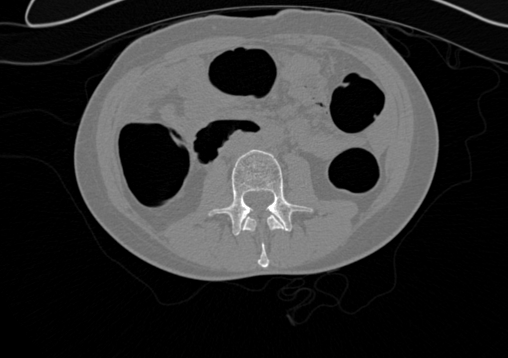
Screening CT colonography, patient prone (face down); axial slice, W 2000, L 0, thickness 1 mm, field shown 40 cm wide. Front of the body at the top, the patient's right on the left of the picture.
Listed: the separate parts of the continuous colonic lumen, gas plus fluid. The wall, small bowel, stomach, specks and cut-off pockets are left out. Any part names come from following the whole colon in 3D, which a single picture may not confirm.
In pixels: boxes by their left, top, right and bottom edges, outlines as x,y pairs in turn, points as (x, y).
Height: about 6 cm above the top of the iliac crests. Colon lumen: 4 pieces.
1. Ascending colon, on the patient's right: (l=119, t=124, r=188, b=205); 4.8 cm wide; gas only.
2. Transverse colon, near the midline: (l=209, t=48, r=275, b=97); 3.6 cm wide; gas-filled, no fluid.
3. Descending colon, on the patient's left: (l=329, t=148, r=378, b=192); 3.3 cm wide; no fluid.
4. Transverse colon, on the patient's left: (l=330, t=73, r=383, b=132); 3.4 cm wide; gas-filled, no fluid.